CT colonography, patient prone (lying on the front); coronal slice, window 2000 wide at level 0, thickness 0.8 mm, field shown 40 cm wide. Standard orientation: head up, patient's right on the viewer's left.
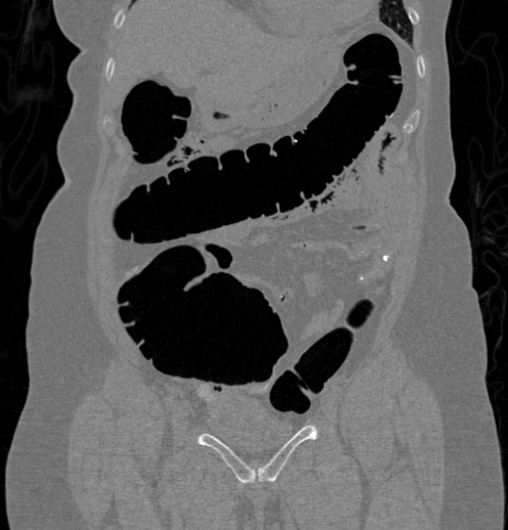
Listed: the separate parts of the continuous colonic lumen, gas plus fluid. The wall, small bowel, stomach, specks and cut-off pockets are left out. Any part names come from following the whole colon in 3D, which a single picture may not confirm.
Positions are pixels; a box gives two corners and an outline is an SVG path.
Colon lumen: 5 pieces.
1. Transverse colon near the splenic flexure, across the midline: outline M372 34L386 37L396 49L400 74L387 76L401 84L399 97L356 157L320 192L306 197L300 190L303 201L288 210L276 202L271 214L153 243H139L132 231L128 238L119 236L116 210L137 187L145 185L149 192L160 177L169 185L173 170L189 172L188 165L202 157L215 158L220 171L227 151L241 150L249 163L252 145L267 144L275 158L278 140L289 136L294 145V134H304L339 89L359 83L348 78L357 65L347 66L344 55Z; 4.8 cm wide; filled with gas.
2. Cecum near the ascending colon, on the patient's right: x1=118 y1=246 x2=287 y2=384; 7.9 cm wide; filled with gas.
3. Transverse colon near the hepatic flexure, on the patient's right: x1=122 y1=81 x2=190 y2=163; 3.9 cm wide; filled with gas.
4. Sigmoid colon, on the patient's left: outline M338 328L348 330L351 338L342 362L322 383L319 391L314 392L306 384V388L297 385L308 399V407L302 412L276 408L270 400L276 381L287 370L301 380L295 365L302 355Z; 2.7 cm wide; gas only.
5. Sigmoid colon, on the patient's left: outline M363 301H367L370 303L368 313L361 323L355 326L352 325L349 323L348 317L352 310L356 307V305Z; 1.2 cm wide; gas only.